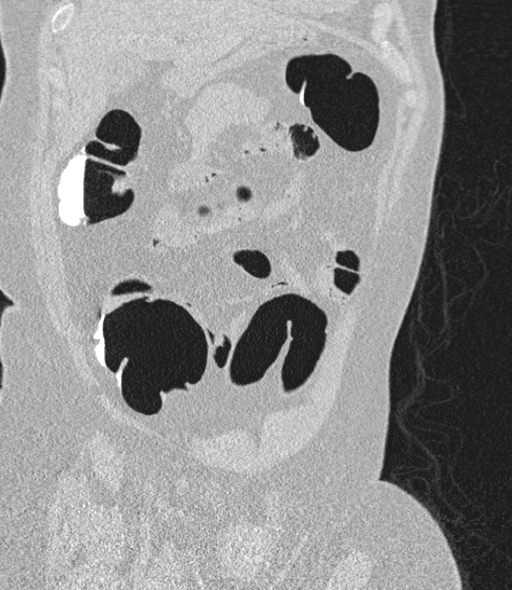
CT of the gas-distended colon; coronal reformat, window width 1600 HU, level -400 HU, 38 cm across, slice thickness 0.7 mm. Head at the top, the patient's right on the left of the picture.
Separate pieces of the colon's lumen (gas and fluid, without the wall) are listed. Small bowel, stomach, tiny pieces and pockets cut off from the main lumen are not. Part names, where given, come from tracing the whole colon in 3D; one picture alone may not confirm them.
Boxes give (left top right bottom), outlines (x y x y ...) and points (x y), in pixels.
The fluid lies against the right wall of the bowel, so the patient is in right lateral decubitus (on the right side).
7 separate pieces of colon lumen.
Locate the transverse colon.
Near the midline, (237 188 250 200), 0.8 cm wide, no fluid; on the patient's left, (286 54 378 150), 4.6 cm wide, filled with gas.
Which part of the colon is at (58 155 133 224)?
Ascending colon, 3.8 cm wide, fluid fills about 40%, tagged (930 HU), up to 21 mm deep, fluid at (58 156 85 224).
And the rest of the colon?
Right colic (hepatic) flexure running into the ascending colon, on the patient's right, outline (116 109 127 112 140 128 136 153 133 159 124 165 99 158 86 151 86 146 90 141 97 141 111 151 121 148 96 135 97 128 104 116), 2.5 cm wide, gas only.
Cecum, on the patient's right, (94 297 207 414), 5.8 cm wide, under 5% fluid, tagged (1320 HU), up to 9 mm deep, fluid at (94 331 105 364).
Upper cecum or lowest ascending colon, on the patient's right, outline (129 280 139 280 141 283 142 282 150 286 150 288 144 291 136 290 131 292 122 292 118 295 117 293 112 293 112 290 116 286 120 283 128 282), 0.8 cm wide, gas-filled, no fluid.
Sigmoid colon, on the patient's left, outline (290 293 309 300 326 318 324 345 313 370 303 383 285 391 282 368 293 339 292 321 288 319 286 338 262 377 242 385 233 382 230 365 236 345 259 306), 3.0 cm wide, no fluid.